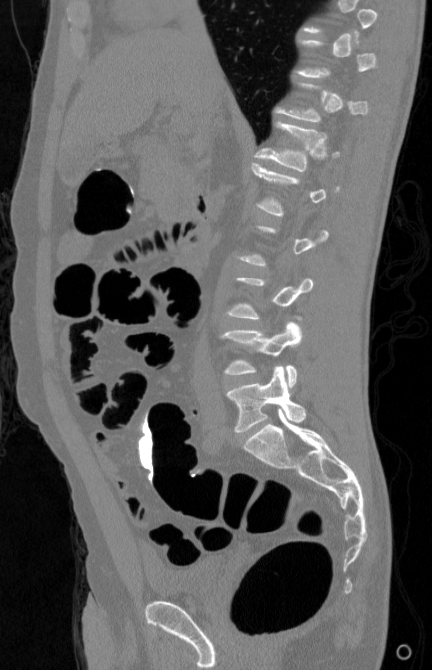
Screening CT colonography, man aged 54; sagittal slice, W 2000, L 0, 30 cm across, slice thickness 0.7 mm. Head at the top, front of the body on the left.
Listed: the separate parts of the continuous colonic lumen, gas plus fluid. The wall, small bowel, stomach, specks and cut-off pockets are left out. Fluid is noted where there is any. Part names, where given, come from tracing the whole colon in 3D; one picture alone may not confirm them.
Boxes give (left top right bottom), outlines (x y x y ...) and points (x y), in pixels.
The fluid lies against the front wall of the bowel, so the patient is prone (lying on the front).
The plane lies 2 cm right of the midline. 6 separate pieces of colon lumen.
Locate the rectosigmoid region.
Sigmoid colon near the rectum, outline (236 474 246 475 256 481 243 508 238 527 233 528 225 521 223 513 230 479), 1.7 cm wide; (247 481 289 532), 2.3 cm wide.
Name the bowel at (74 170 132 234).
Transverse colon, 3.4 cm wide, gas-filled; some tagged residue lies along the wall.
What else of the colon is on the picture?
Sigmoid colon, outline (159 403 178 407 189 426 189 437 183 442 194 449 196 463 188 474 194 477 212 471 221 477 213 519 174 509 148 479 149 469 140 459 139 440 144 435 145 411), 3.2 cm wide, 10% of it is fluid, tagged (2890 HU), up to 11 mm deep, fluid at (139 408 154 481).
Rectum, (232 542 331 634), 5.3 cm wide.
Rectum, (299 513 320 535), 1.4 cm wide.